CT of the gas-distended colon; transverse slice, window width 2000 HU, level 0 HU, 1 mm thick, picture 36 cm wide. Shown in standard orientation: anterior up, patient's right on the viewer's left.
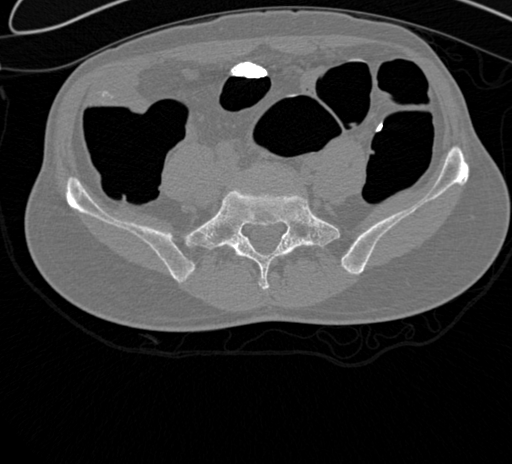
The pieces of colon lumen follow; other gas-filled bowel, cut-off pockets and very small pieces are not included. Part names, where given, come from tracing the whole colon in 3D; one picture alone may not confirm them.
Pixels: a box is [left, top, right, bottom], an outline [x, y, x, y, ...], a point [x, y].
Patient prone (face down): fluid settles along the anterior wall.
Level: about 2 cm below the iliac crests. The open lumen of the colon shows in 6 places.
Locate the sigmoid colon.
Sigmoid colon near the rectum, near the midline, [253, 96, 340, 156], 4.0 cm wide, no fluid; on the patient's left, [377, 59, 428, 103], 2.7 cm wide, gas-filled, no fluid.
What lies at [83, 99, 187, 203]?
Cecum, 5.1 cm wide, under 5% fluid, not tagged, about 70 HU, up to 6 mm deep, fluid at [86, 100, 117, 108].
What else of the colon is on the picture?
Transverse colon, near the midline, [220, 62, 270, 110], 2.8 cm wide, about 25% fluid, contrast-tagged, about 2130 HU, up to 12 mm deep, fluid at [231, 62, 267, 78].
Transverse colon, on the patient's left, [316, 59, 371, 128], 3.4 cm wide, filled with gas.
Sigmoid-descending junction, on the patient's left, [362, 111, 433, 202], 4.0 cm wide, gas, with bright residue at its wall.